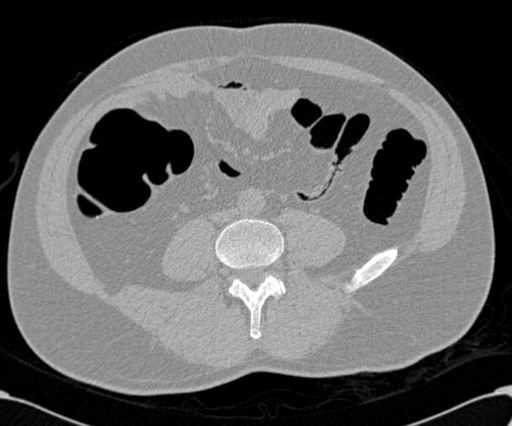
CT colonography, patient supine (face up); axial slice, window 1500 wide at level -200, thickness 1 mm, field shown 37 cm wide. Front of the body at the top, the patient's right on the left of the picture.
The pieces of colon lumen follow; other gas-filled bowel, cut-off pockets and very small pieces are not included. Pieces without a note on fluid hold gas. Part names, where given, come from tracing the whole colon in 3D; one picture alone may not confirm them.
Boxes give (left top right bottom), outlines (x y x y ...) and points (x y), in pixels.
Level: at the top of the iliac crests. Colon lumen: 3 pieces.
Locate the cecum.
On the patient's right, outline (118 109 131 110 167 132 184 132 193 152 187 167 179 173 173 172 168 161 164 168 167 177 159 184 144 172 141 179 148 186 149 195 141 205 125 211 108 207 78 180 83 153 97 146 90 140 96 124), 4.5 cm wide.
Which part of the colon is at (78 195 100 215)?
Ascending colon near the cecum, 0.9 cm wide.
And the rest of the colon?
Descending colon near the sigmoid colon, on the patient's left, outline (399 129 405 130 414 140 422 141 425 153 419 163 410 167 413 173 404 180 406 188 395 201 393 212 384 218 384 224 368 218 364 205 373 180 371 172 374 158 384 148 383 143 388 134), 2.7 cm wide.